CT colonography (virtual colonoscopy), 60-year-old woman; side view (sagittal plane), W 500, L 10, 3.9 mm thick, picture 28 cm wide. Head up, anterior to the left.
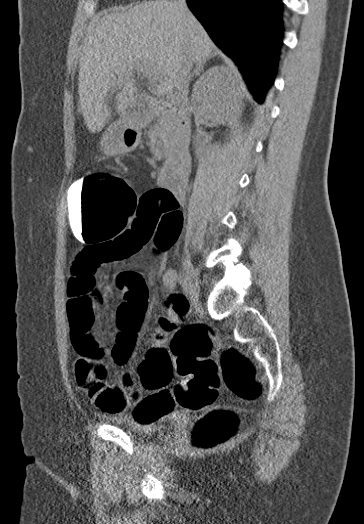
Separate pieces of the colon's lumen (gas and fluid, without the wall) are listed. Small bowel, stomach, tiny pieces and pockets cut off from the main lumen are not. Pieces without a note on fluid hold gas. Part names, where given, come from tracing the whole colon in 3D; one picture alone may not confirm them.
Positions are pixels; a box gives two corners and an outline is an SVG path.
Patient prone (face down): fluid settles along the front wall.
The plane lies 3 cm right of the midline. Colon lumen: 4 pieces.
Transverse colon at x1=68 y1=177 x2=135 y2=242: 4.3 cm wide, fluid fills about 25%, tagged (800 HU), up to 14 mm deep, fluid at x1=68 y1=177 x2=85 y2=242. Sigmoid colon at outline M197 325L205 329L210 349L208 354H198L194 360L196 362L209 360L214 364L217 385L207 383L205 387L209 391L217 392L212 401L194 408L182 405L177 399L176 388L186 394L191 386L189 382L196 376L193 372L179 373L177 361L179 355L173 352L171 343L177 333L184 329L193 330Z: 2.2 cm wide. Rectum at x1=194 y1=412 x2=235 y2=445: 2.1 cm wide. Upper rectum or lowest sigmoid colon at outline M230 351H233L247 361L253 369L251 382L258 387L254 396L247 397L240 395L233 390L225 380L222 361L225 354Z: 2.3 cm wide.